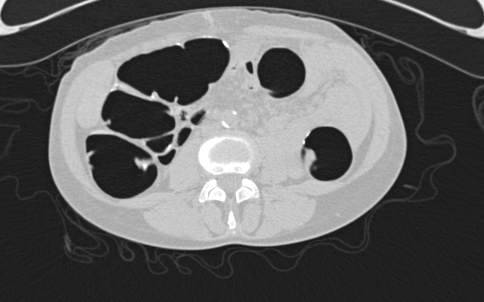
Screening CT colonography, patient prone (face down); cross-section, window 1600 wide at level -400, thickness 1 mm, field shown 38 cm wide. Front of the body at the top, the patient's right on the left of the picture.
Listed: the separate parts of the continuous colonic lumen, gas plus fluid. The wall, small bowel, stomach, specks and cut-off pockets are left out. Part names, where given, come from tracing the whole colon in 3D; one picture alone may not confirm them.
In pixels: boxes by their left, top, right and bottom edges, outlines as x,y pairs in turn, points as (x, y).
Height: about 4 cm above the top of the iliac crests. 6 separate pieces of colon lumen.
1. Ascending colon, on the patient's right: (l=86, t=135, r=156, b=197); 3.3 cm wide; filled with gas.
2. Transverse colon, on the patient's right: (l=102, t=91, r=174, b=137); 3.1 cm wide; filled with gas.
3. Transverse colon, on the patient's right: (l=118, t=39, r=228, b=104); 3.8 cm wide; gas, with bright residue at its wall.
4. Transverse colon, on the patient's right: outline (168,135,172,135,171,141,161,151,155,151,147,145,147,142,151,140,159,139); 1.0 cm wide; filled with gas.
5. Transverse colon, on the patient's left: (l=258, t=48, r=304, b=97); 3.3 cm wide; gas only.
6. Descending colon, on the patient's left: (l=304, t=127, r=351, b=180); 2.7 cm wide; filled with gas.